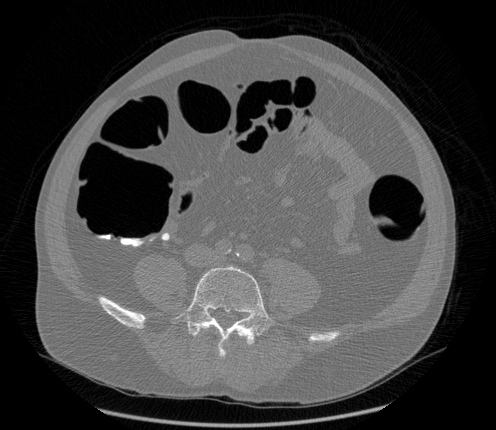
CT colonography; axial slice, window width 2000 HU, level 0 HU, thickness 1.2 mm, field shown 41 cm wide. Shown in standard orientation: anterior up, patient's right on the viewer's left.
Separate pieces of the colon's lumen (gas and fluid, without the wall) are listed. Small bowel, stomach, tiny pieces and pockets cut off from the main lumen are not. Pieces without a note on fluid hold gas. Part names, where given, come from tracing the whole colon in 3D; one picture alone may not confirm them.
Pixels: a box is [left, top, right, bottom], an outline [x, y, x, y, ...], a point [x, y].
Position: supine (face up), as the fluid layers on the posterior side.
Height: at the iliac crests. The open lumen of the colon shows in 4 places.
Cecum, on the patient's right, at [77, 143, 172, 245]: 6.6 cm wide, about 5% fluid, contrast-tagged, about 730 HU, fluid at [97, 232, 157, 245]. Sigmoid colon, on the patient's right, at [101, 96, 167, 147]: 3.6 cm wide. Sigmoid colon, near the midline, at [179, 81, 229, 132]: 3.6 cm wide. Descending colon near the sigmoid colon, on the patient's left, at [369, 175, 424, 239]: 3.4 cm wide.